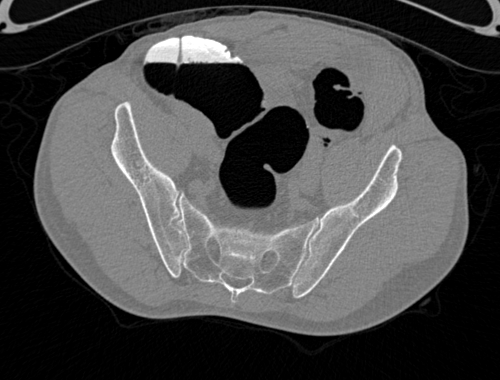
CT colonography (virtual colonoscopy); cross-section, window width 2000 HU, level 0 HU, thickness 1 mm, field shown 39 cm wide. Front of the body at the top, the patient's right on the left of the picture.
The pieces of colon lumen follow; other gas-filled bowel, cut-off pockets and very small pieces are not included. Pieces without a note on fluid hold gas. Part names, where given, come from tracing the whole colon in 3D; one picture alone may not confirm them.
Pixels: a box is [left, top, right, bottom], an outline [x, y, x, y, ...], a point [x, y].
Patient prone (face down): fluid settles along the anterior wall.
Height: about 8 cm below the top of the iliac crests. 2 separate pieces of colon lumen.
| Part | Side | Place | Width | Content |
| --- | --- | --- | --- | --- |
| loop of colon | on the patient's right | outline [187, 35, 225, 45, 230, 55, 239, 58, 252, 73, 262, 92, 259, 106, 264, 109, 226, 137, 219, 136, 214, 123, 201, 110, 176, 98, 173, 92, 159, 91, 145, 77, 149, 48, 157, 42] | 5.2 cm | about 30% fluid, tagged (910 HU), up to 24 mm deep, fluid at [145, 35, 242, 65] |
| loop of colon | near the midline | outline [283, 106, 295, 110, 307, 129, 301, 156, 282, 172, 267, 162, 262, 165, 272, 175, 275, 186, 274, 198, 267, 205, 234, 203, 220, 179, 228, 144, 270, 110] | 4.2 cm | gas |